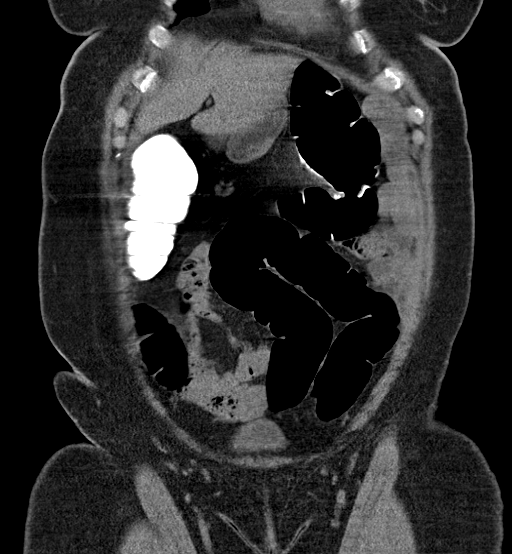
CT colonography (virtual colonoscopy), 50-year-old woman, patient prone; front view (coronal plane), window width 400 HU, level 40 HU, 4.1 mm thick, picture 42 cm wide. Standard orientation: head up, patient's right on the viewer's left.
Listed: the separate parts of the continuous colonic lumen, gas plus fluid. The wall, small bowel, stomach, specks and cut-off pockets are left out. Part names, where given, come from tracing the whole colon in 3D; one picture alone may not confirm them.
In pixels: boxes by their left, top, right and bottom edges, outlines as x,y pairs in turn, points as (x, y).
Colon lumen: 5 pieces.
1. Transverse colon, on the patient's right: outline (160,136,173,139,184,150,197,178,188,195,184,217,173,223,174,232,163,250,161,267,153,276,141,278,134,274,132,256,128,253,133,230,125,225,134,220,130,217,130,204,137,194,132,158,139,148); 4.8 cm wide; fluid-filled, almost no gas, tagged (810 HU).
2. Cecum, on the patient's right: outline (142,306,153,311,164,322,155,329,148,332,144,332,142,327,143,322,138,313,138,308); 1.4 cm wide; gas-filled, no fluid.
3. Cecum, on the patient's right: (l=144, t=327, r=184, b=385); 2.6 cm wide; gas-filled, no fluid.
4. Sigmoid colon, across the midline: outline (258,217,288,224,299,240,311,235,322,241,347,264,346,275,353,270,367,290,393,306,396,335,377,360,363,359,369,375,339,414,318,413,316,378,338,337,375,314,337,317,263,256,264,265,256,269,310,299,331,327,302,397,290,405,273,404,272,350,287,336,276,335,270,320,258,320,255,309,228,301,211,281,210,253,218,235,236,218); 4.1 cm wide; gas only.
5. Transverse colon, on the patient's left: outline (304,63,336,84,333,89,324,89,325,96,332,98,345,92,355,101,358,115,347,127,350,129,364,119,377,136,377,161,370,169,373,175,368,181,359,181,360,186,368,185,374,194,373,217,362,231,341,238,333,233,324,237,281,210,284,199,299,195,305,200,309,189,329,196,346,196,344,190,336,189,307,162,297,144,303,137,292,133,292,109,304,106,291,102,292,88,298,68); 4.6 cm wide; under 5% fluid, tagged bright, near 250 HU, fluid at (l=355, t=181, r=369, b=198) and (l=328, t=195, r=345, b=201).